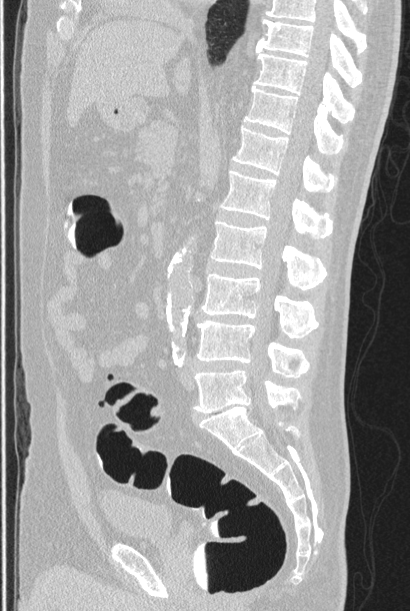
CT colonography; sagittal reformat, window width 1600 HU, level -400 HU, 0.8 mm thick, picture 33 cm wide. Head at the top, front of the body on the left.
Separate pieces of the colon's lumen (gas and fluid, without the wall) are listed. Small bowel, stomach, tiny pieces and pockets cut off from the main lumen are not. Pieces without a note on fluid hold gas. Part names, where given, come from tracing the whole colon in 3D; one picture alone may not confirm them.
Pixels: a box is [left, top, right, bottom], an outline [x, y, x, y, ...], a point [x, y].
Position: prone (lying on the front), as the fluid layers on the front side.
The plane lies in the midline. The open lumen of the colon shows in 5 places.
Transverse colon at [65, 196, 122, 256]: 3.8 cm wide, about 15% fluid, tagged bright, near 450 HU, up to 11 mm deep, fluid at [65, 204, 78, 247]. Sigmoid colon at outline [109, 424, 114, 425, 113, 432, 123, 431, 131, 440, 130, 446, 138, 449, 142, 456, 149, 451, 164, 456, 166, 466, 157, 486, 136, 486, 134, 471, 126, 482, 118, 481, 106, 472, 103, 459, 97, 450, 97, 441, 102, 429]: 2.7 cm wide, gas-filled; some tagged residue lies along the wall. Sigmoid colon at outline [119, 383, 127, 383, 133, 388, 121, 397, 116, 398, 113, 403, 108, 402, 105, 399, 106, 393, 111, 387]: 1.1 cm wide. Sigmoid colon at outline [139, 393, 146, 396, 150, 395, 156, 399, 156, 403, 149, 409, 149, 417, 153, 417, 157, 420, 146, 428, 134, 429, 131, 423, 124, 421, 117, 413, 120, 411, 122, 406, 128, 403, 136, 394]: 2.0 cm wide. Rectum near the sigmoid colon at outline [181, 455, 215, 466, 224, 473, 219, 481, 221, 486, 231, 480, 242, 484, 255, 495, 246, 501, 246, 506, 261, 502, 276, 516, 284, 534, 284, 556, 276, 572, 263, 583, 245, 590, 210, 592, 196, 581, 192, 561, 201, 544, 240, 543, 247, 536, 212, 533, 211, 523, 226, 516, 227, 508, 208, 518, 203, 504, 185, 505, 172, 497, 170, 473]: 3.9 cm wide, fluid fills about 10%, tagged (620 HU), up to 14 mm deep, fluid at [210, 520, 220, 536] and [192, 543, 208, 590].